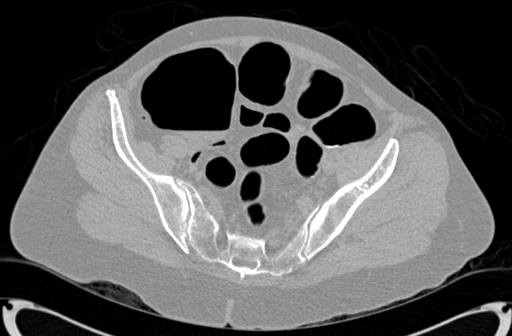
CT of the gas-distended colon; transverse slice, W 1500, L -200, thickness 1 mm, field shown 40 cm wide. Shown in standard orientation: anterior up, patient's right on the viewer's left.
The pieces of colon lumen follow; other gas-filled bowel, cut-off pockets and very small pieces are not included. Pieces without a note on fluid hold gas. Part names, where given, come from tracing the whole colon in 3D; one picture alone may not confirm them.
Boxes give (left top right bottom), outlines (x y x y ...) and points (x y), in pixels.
Position: supine, as the fluid layers on the back side.
Level: about 8 cm below the iliac crests. 9 separate pieces of colon lumen.
Cecum, on the patient's right, at (142 48 235 148): 6.3 cm wide, fluid fills about 10%, untagged (40 HU), up to 16 mm deep, fluid at (179 129 226 148). Sigmoid colon, near the midline, at (206 157 234 185): 1.9 cm wide. Transverse colon, near the midline, at (239 42 289 104): 3.7 cm wide. Sigmoid colon, near the midline, at (241 133 288 165): 2.3 cm wide. Sigmoid colon, near the midline, at (241 172 259 199): 1.4 cm wide. Sigmoid colon, near the midline, at (248 204 263 222): 1.0 cm wide. Sigmoid colon, on the patient's left, at (296 136 321 175): 1.8 cm wide. Transverse colon, on the patient's left, at (298 70 342 117): 2.5 cm wide. Sigmoid colon, on the patient's left, at (313 104 374 144): 2.8 cm wide.